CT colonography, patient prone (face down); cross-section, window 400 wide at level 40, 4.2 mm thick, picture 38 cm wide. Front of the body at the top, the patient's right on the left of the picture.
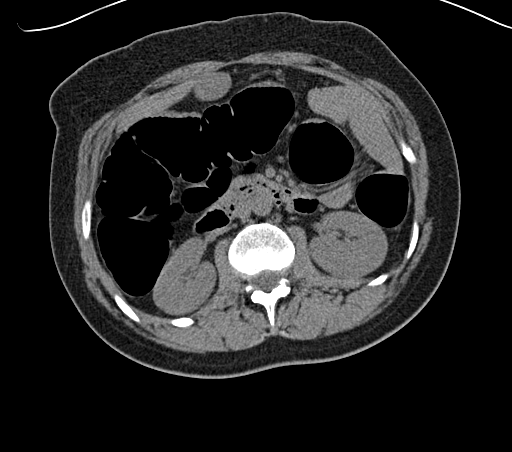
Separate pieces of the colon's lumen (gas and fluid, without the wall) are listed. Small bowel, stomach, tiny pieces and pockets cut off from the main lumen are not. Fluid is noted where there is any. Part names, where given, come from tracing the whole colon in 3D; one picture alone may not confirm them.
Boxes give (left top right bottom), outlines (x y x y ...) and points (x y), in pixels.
Level: about 9 cm above the iliac crests. 5 separate pieces of colon lumen.
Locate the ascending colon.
On the patient's right, (99 218 167 294), 4.0 cm wide.
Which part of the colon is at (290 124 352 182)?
Transverse colon, 4.1 cm wide.
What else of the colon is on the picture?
Transverse colon, on the patient's right, outline (124 135 128 135 137 151 148 158 148 164 161 168 164 172 161 177 170 182 168 202 158 210 150 211 150 203 145 202 133 214 114 214 107 212 112 208 109 204 102 206 98 202 97 193 101 185 111 181 109 177 104 177 105 164), 3.5 cm wide.
Transverse colon, on the patient's right, outline (260 84 274 85 273 89 286 91 292 100 289 117 274 142 262 152 249 148 250 155 243 159 227 149 224 155 229 161 219 164 210 159 209 166 204 167 207 173 199 180 186 179 181 170 175 175 141 145 136 133 130 132 149 119 190 118 198 119 197 131 201 134 203 120 211 126 205 114 208 109 225 105 233 120 236 113 232 100), 3.7 cm wide, a little fluid, up to 4 mm deep, fluid at (255 84 275 89).
Descending colon, on the patient's left, (358 175 406 219), 3.3 cm wide.
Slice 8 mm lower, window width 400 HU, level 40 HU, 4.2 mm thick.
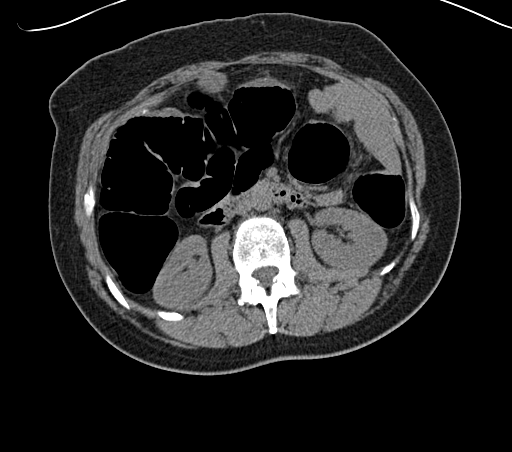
The open lumen of the colon shows in 9 places.
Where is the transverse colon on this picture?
On the patient's right, (102 118 206 213), 4.0 cm wide; on the patient's right, (207 115 222 136), 0.9 cm wide; on the patient's right, (224 113 234 140), 0.6 cm wide; near the midline, (229 77 293 145), 3.3 cm wide, about 10% fluid, not tagged, about 30 HU, up to 10 mm deep, fluid at (241 77 281 90); on the patient's left, (289 124 347 182), 3.3 cm wide.
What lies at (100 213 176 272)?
Ascending colon, 3.8 cm wide.
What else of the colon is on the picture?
Ascending colon near the right colic (hepatic) flexure, on the patient's right, outline (157 265 159 267 154 275 152 283 148 288 142 291 136 291 129 288 122 280 122 277 124 276 147 271), 1.4 cm wide.
Descending colon, on the patient's left, (354 178 365 198), 0.6 cm wide.
Descending colon, on the patient's left, (363 175 403 226), 2.7 cm wide.
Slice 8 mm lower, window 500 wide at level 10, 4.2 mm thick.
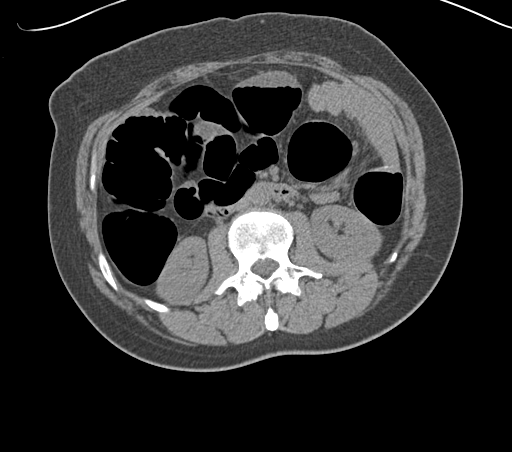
Colon lumen: 5 pieces.
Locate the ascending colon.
On the patient's right, (104 213 175 283), 4.1 cm wide.
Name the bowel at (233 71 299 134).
Transverse colon, 4.0 cm wide, about 30% fluid, untagged (30 HU), up to 14 mm deep, fluid at (236 71 299 89).
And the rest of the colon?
Transverse colon, on the patient's right, (103 117 185 209), 4.0 cm wide.
Transverse colon, on the patient's left, (288 123 350 180), 3.5 cm wide.
Descending colon, on the patient's left, (355 166 401 223), 3.3 cm wide, 10% of it is fluid, untagged (80 HU), up to 7 mm deep, fluid at (372 166 398 175).